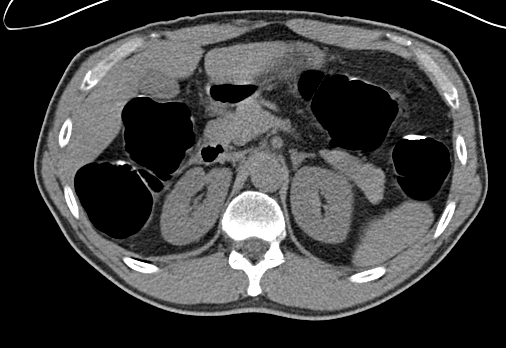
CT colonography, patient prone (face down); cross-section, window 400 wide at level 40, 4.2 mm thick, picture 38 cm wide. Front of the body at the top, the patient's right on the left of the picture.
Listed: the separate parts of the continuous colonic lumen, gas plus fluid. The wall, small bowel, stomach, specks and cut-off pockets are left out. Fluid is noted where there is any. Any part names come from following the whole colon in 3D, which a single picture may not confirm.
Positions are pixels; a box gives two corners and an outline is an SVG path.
Level: about 14 cm above the top of the iliac crests. The open lumen of the colon shows in 7 places.
1. Ascending colon near the right colic (hepatic) flexure, on the patient's right: x1=75 y1=165 x2=150 y2=236; 4.4 cm wide.
2. Transverse colon near the right colic (hepatic) flexure, on the patient's right: x1=123 y1=98 x2=192 y2=172; 3.4 cm wide.
3. Right colic (hepatic) flexure, on the patient's right: x1=143 y1=172 x2=160 y2=189; 0.6 cm wide.
4. Transverse colon, on the patient's left: x1=301 y1=76 x2=320 y2=96; 1.0 cm wide.
5. Transverse colon, on the patient's left: x1=316 y1=76 x2=395 y2=148; 3.9 cm wide.
6. Descending colon, on the patient's left: x1=394 y1=135 x2=449 y2=179; 3.0 cm wide; fluid fills about 5%, tagged bright, near 1100 HU, up to 4 mm deep, fluid at x1=405 y1=135 x2=426 y2=140.
7. Descending colon, on the patient's left: outline M400 179L411 182L437 184L438 186L430 195L425 197H417L407 192L400 183Z; 1.1 cm wide.
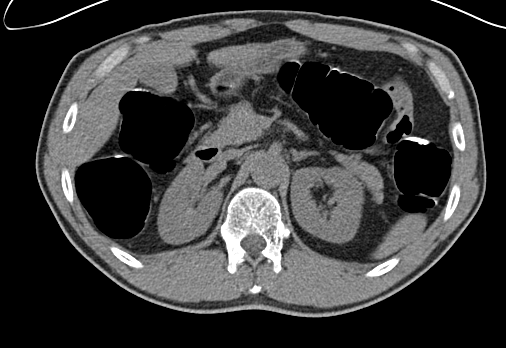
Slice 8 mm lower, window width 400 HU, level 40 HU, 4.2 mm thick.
7 separate pieces of colon lumen.
1. Ascending colon near the right colic (hepatic) flexure, on the patient's right: x1=77 y1=159 x2=149 y2=236; 4.8 cm wide.
2. Transverse colon near the right colic (hepatic) flexure, on the patient's right: x1=120 y1=92 x2=192 y2=160; 3.3 cm wide.
3. Transverse colon near the right colic (hepatic) flexure, on the patient's right: x1=154 y1=162 x2=172 y2=170; 0.6 cm wide.
4. Transverse colon, on the patient's left: outline M295 64L297 65V68L293 76L292 83L289 89H287L281 79V74L284 68L289 65Z; 1.0 cm wide.
5. Transverse colon, on the patient's left: outline M307 64L328 68L322 82L336 71L337 76L347 75L368 83L371 98L377 90L388 97L390 109L370 143L349 147L347 135L338 143L333 140V132L326 134L320 123L313 121L293 94L301 68Z; 4.2 cm wide.
6. Descending colon, on the patient's left: x1=395 y1=137 x2=449 y2=194; 3.4 cm wide; 5% of it is fluid, contrast-tagged, about 930 HU, up to 7 mm deep, fluid at x1=406 y1=137 x2=429 y2=145.
7. Descending colon, on the patient's left: x1=402 y1=198 x2=433 y2=209; 0.8 cm wide.
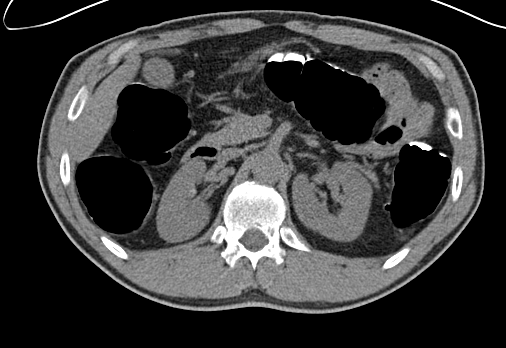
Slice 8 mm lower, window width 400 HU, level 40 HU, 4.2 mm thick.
The open lumen of the colon shows in 5 places.
1. Ascending colon near the right colic (hepatic) flexure, on the patient's right: x1=77 y1=158 x2=150 y2=230; 4.1 cm wide.
2. Transverse colon near the right colic (hepatic) flexure, on the patient's right: x1=114 y1=85 x2=187 y2=158; 3.1 cm wide.
3. Transverse colon near the right colic (hepatic) flexure, on the patient's right: x1=151 y1=154 x2=168 y2=162; 0.5 cm wide.
4. Transverse colon, on the patient's left: outline M289 54L361 79L363 93L368 86L377 91L378 97L369 108L371 114L377 113L363 138L359 139L360 130L351 142L341 141V132L335 138L328 137L323 132L324 123L316 128L312 113L306 117L293 98L286 99L274 90L266 77L269 59Z; 4.0 cm wide; about 5% fluid, tagged bright, near 900 HU, up to 8 mm deep, fluid at x1=269 y1=54 x2=310 y2=64.
5. Descending colon, on the patient's left: outline M410 143L427 145L439 156L445 155L449 172L443 177L445 186L432 210L400 223L386 206L392 208L395 203V173L397 166L406 159L402 153Z; 3.5 cm wide; 5% of it is fluid, tagged (1000 HU), up to 7 mm deep, fluid at x1=409 y1=143 x2=431 y2=151.